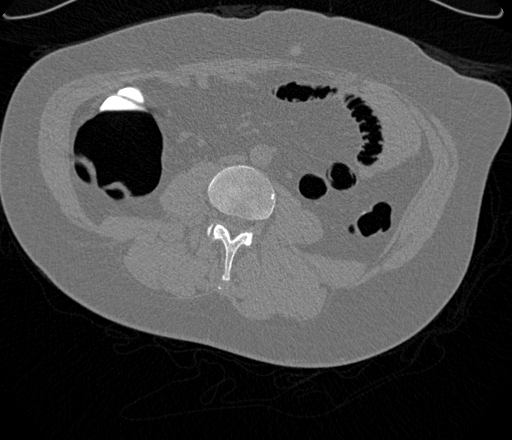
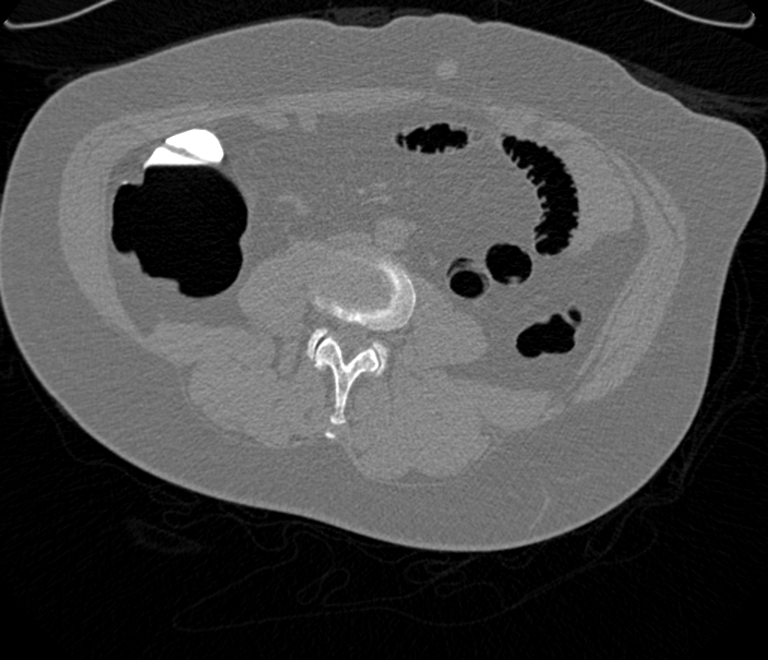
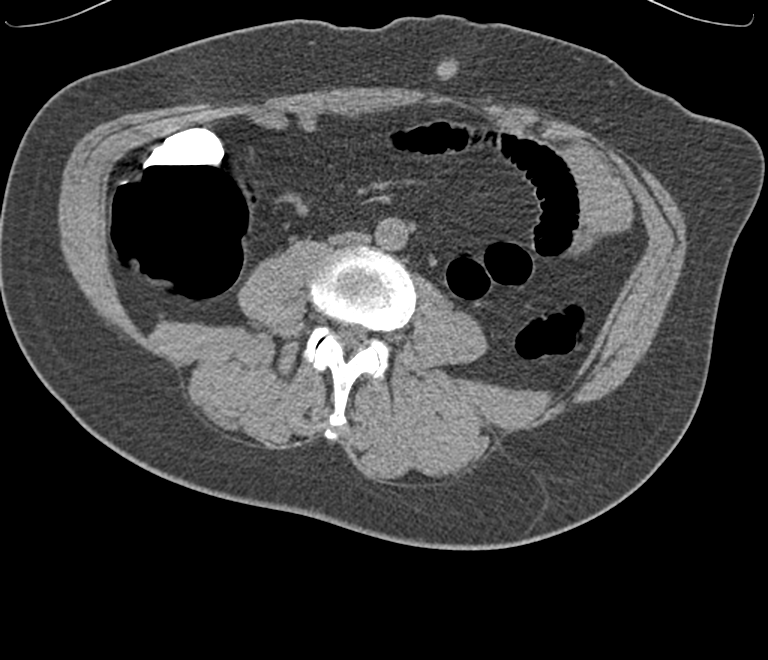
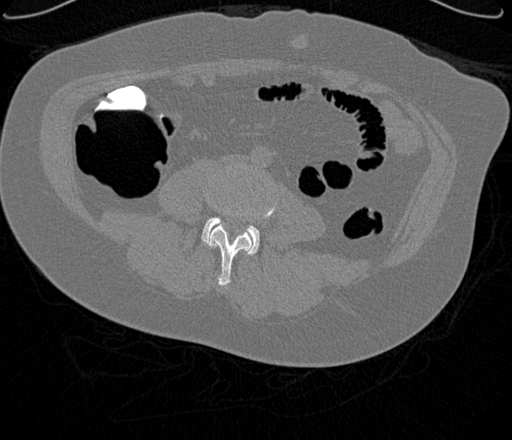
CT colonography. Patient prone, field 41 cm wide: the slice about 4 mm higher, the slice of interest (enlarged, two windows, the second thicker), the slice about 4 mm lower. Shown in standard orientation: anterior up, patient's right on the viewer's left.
Level: about 1 cm above the top of the iliac crests.
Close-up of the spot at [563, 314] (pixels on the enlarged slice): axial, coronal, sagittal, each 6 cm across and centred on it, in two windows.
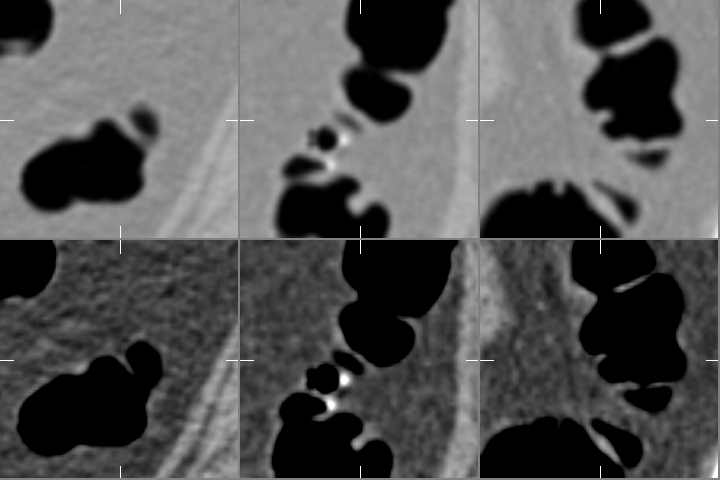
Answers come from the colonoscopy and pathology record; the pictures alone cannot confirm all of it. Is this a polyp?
No polyp was recorded on CT or at colonoscopy, so this is likely a fold or residue.